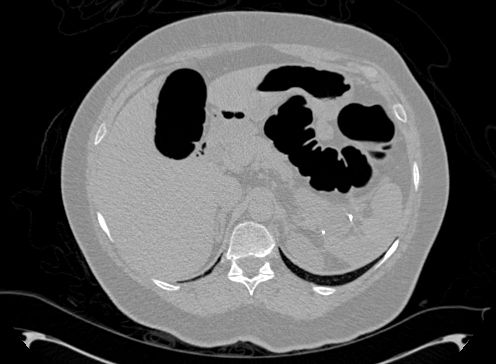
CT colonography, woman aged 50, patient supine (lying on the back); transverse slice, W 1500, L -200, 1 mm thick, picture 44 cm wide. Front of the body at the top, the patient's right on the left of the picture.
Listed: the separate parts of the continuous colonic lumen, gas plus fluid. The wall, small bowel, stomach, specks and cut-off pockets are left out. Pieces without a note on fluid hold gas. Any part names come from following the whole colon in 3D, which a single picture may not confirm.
Pixels: a box is [left, top, right, bottom], an outline [x, y, x, y, ...], a point [x, y].
The slice lies about 14 cm above the iliac crests. 3 separate pieces of colon lumen.
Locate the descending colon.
On the patient's left, [338, 104, 393, 141], 3.0 cm wide.
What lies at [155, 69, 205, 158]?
Right colic (hepatic) flexure, 4.2 cm wide.
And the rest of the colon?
Splenic flexure running into the transverse colon, on the patient's left, outline [293, 96, 301, 96, 305, 101, 302, 106, 311, 111, 311, 121, 303, 129, 312, 129, 314, 136, 301, 145, 314, 140, 312, 151, 318, 147, 321, 152, 327, 148, 335, 150, 336, 159, 341, 159, 346, 168, 348, 163, 342, 149, 351, 146, 358, 150, 370, 167, 370, 175, 363, 185, 351, 184, 345, 192, 337, 187, 331, 190, 315, 188, 310, 183, 311, 176, 302, 174, 289, 155, 280, 151, 267, 136, 265, 123], 3.0 cm wide.